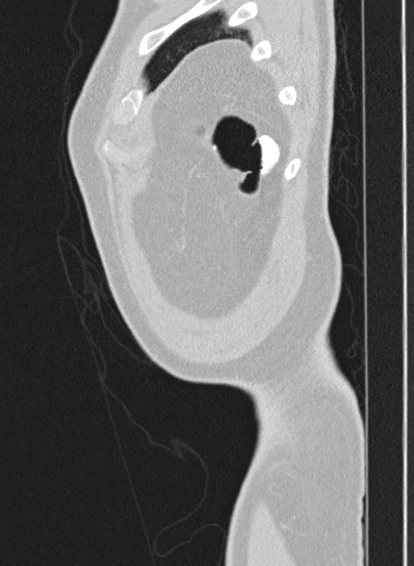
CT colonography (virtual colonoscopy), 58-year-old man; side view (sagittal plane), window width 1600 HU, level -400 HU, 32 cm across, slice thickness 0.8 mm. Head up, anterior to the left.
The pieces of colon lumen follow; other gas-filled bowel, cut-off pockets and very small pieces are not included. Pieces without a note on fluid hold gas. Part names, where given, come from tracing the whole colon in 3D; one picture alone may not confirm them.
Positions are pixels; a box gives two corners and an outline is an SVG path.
The fluid lies against the posterior wall of the bowel, so the patient is supine.
The plane lies 15 cm left of the midline. One piece of colon lumen.
| Part | Place | Width | Content |
| --- | --- | --- | --- |
| descending colon running into the splenic flexure | outline M229 117L250 125L255 137H269L279 151L278 158L264 172L258 171L256 185L250 191L244 190L241 185L252 171H243L229 165L213 141L218 124Z | 3.2 cm | 20% of it is fluid, tagged bright, near 610 HU, up to 20 mm deep, fluid at x1=255 y1=137 x2=279 y2=172 |